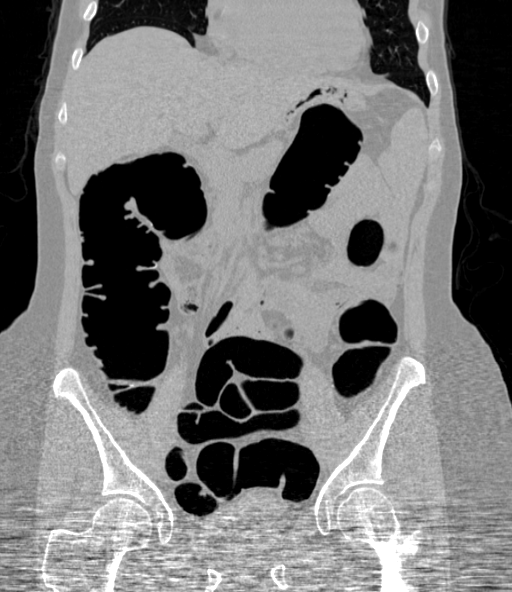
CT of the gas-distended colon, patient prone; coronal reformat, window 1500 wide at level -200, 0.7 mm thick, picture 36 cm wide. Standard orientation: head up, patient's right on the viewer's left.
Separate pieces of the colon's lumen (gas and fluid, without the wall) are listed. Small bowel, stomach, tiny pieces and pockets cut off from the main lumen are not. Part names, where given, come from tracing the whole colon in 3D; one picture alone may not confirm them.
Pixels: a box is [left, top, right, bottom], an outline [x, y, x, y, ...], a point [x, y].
Colon lumen: 7 pieces.
1. Stretch from the right colic (hepatic) flexure to the cecum, on the patient's right: outline [168, 152, 181, 156, 181, 165, 197, 175, 205, 218, 192, 233, 170, 238, 139, 211, 132, 195, 122, 205, 130, 211, 124, 220, 135, 218, 137, 228, 157, 237, 160, 257, 134, 268, 157, 271, 149, 289, 162, 283, 169, 290, 167, 304, 159, 306, 168, 310, 167, 318, 154, 327, 167, 333, 167, 349, 157, 375, 112, 378, 95, 354, 98, 347, 86, 343, 82, 323, 89, 315, 83, 312, 85, 295, 107, 297, 87, 291, 101, 289, 101, 283, 83, 284, 83, 267, 95, 261, 83, 257, 80, 199, 91, 176]; 4.4 cm wide; gas only.
2. Cecum, on the patient's right: [115, 387, 153, 412]; 1.5 cm wide; filled with gas.
3. Sigmoid colon, across the midline: [197, 439, 318, 501]; 3.0 cm wide; gas only.
4. Left colic (splenic) flexure running into the transverse colon, on the patient's left: outline [322, 104, 341, 111, 358, 128, 361, 139, 356, 142, 356, 156, 351, 163, 343, 161, 347, 168, 337, 176, 337, 182, 324, 184, 329, 191, 322, 204, 307, 209, 305, 217, 287, 225, 270, 225, 263, 205, 267, 194, 276, 193, 270, 187, 272, 176, 299, 131, 303, 113]; 4.0 cm wide; filled with gas.
5. Sigmoid-descending junction, on the patient's left: outline [368, 347, 389, 349, 377, 366, 371, 383, 355, 394, 347, 396, 341, 394, 335, 385, 334, 364, 348, 350]; 2.7 cm wide; filled with gas.
6. Descending colon, on the patient's left: [340, 300, 396, 343]; 2.5 cm wide; no fluid.
7. Descending colon, on the patient's left: outline [364, 220, 376, 222, 382, 231, 382, 243, 395, 244, 397, 251, 384, 252, 380, 250, 370, 264, 357, 265, 349, 258, 348, 245, 351, 231, 356, 224]; 2.3 cm wide; almost all gas.